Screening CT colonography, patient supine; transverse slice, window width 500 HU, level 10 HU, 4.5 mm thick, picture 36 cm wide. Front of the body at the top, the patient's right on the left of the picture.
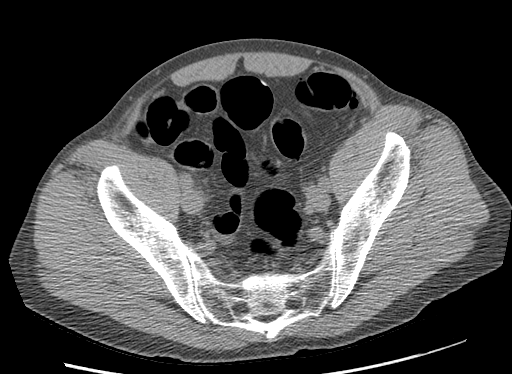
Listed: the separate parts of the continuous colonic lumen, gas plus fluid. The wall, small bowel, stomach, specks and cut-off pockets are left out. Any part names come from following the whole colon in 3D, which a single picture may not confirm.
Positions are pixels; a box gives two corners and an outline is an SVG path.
Level: about 8 cm below the iliac crests. The open lumen of the colon shows in 5 places.
Sigmoid colon, near the midline, at x1=222 y1=78 x2=271 y2=127: 3.0 cm wide, gas only. Upper rectum or lowest sigmoid colon, near the midline, at x1=256 y1=192 x2=297 y2=239: 2.4 cm wide, filled with gas. Sigmoid colon, near the midline, at x1=273 y1=121 x2=302 y2=156: 1.7 cm wide, gas-filled, no fluid. Sigmoid colon, on the patient's left, at x1=297 y1=84 x2=314 y2=103: 0.7 cm wide, gas only. Sigmoid colon, on the patient's left, at x1=309 y1=74 x2=349 y2=107: 2.0 cm wide, no fluid.
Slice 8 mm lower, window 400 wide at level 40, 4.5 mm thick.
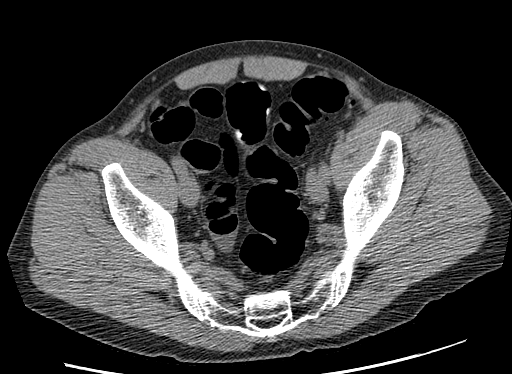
Colon lumen: 4 pieces.
Sigmoid colon, near the midline, at x1=227 y1=84 x2=269 y2=142: 2.6 cm wide, gas-filled; some tagged residue lies along the wall. Sigmoid colon near the rectum, near the midline, at outline M262 147L295 175V185H284L281 189L295 196L298 204L294 209L301 212L307 223L296 259L264 271L253 268L241 256L246 239L252 235L264 237L273 246L278 244L275 236L255 227L248 212L247 201L253 189L282 184L274 175L252 173L250 158Z: 3.1 cm wide, gas-filled, no fluid. Sigmoid colon, on the patient's left, at outline M288 104L293 105L304 118L302 126L307 139L303 144V150L299 154L284 149L275 137V129L277 126L281 127L287 133H293L297 129L282 115L283 106Z: 1.4 cm wide, filled with gas. Sigmoid colon, on the patient's left, at x1=293 y1=78 x2=342 y2=114: 1.9 cm wide, gas-filled, no fluid.
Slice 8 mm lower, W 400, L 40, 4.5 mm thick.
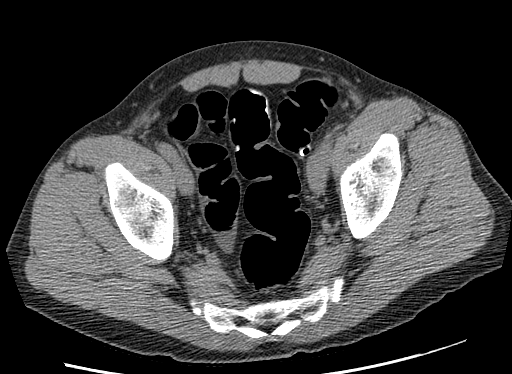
The open lumen of the colon shows in 2 places.
Sigmoid colon near the rectum, near the midline, at outline M243 91L264 100L263 111L268 121L266 137L250 148L255 152L267 145L291 161L299 189L288 192L286 199L297 200L298 205L291 211L303 213L309 223L293 272L285 279L259 287L257 280L250 279L243 269L245 245L258 235L272 243L278 238L250 221L245 197L251 185L271 182L274 176L266 173L249 178L239 169L237 153L241 144L234 141L231 127L237 123V117L230 115V103Z: 3.0 cm wide, gas-filled; some tagged residue lies along the wall. Sigmoid colon, on the patient's left, at outline M312 82L320 83L331 92V101L328 102L322 95L318 97L317 101L326 113L322 121L313 129L306 126L301 128L307 134L308 141L297 146L295 150L287 147L279 138L278 132L283 124L279 118V108L287 100L295 108L301 110V103L290 93L296 94L301 85Z: 1.7 cm wide, gas-filled, no fluid.